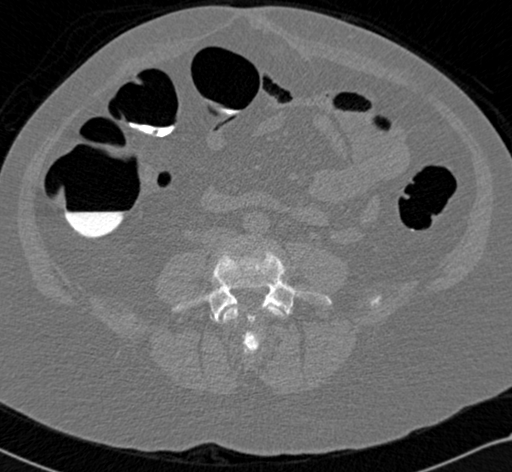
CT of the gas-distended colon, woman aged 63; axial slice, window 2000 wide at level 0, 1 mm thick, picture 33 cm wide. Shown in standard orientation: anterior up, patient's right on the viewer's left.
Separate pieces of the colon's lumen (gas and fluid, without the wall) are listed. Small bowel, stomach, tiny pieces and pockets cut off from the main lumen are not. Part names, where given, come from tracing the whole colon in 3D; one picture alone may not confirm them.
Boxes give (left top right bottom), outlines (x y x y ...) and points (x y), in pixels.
The fluid lies against the posterior wall of the bowel, so the patient is supine (face up).
Height: at the top of the iliac crests. The open lumen of the colon shows in 5 places.
1. Ascending colon, on the patient's right: (45 145 138 237); 4.4 cm wide; fluid fills about 20%, contrast-tagged, about 1000 HU, up to 19 mm deep, fluid at (67 209 124 237).
2. Ascending colon near the cecum, on the patient's right: (80 118 124 144); 1.5 cm wide; no fluid.
3. Transverse colon, on the patient's right: (109 69 177 136); 3.2 cm wide; 15% of it is fluid, contrast-tagged, about 1400 HU, up to 10 mm deep, fluid at (128 121 173 136).
4. Transverse colon, near the midline: (191 47 258 108); 3.4 cm wide; gas, with bright residue at its wall.
5. Descending colon near the sigmoid colon, on the patient's left: outline (429 166 446 169 455 181 455 188 442 208 437 213 430 213 429 225 416 229 405 224 401 218 399 200 410 198 411 195 405 192 405 189 408 185 413 185 414 177); 2.5 cm wide; no fluid.
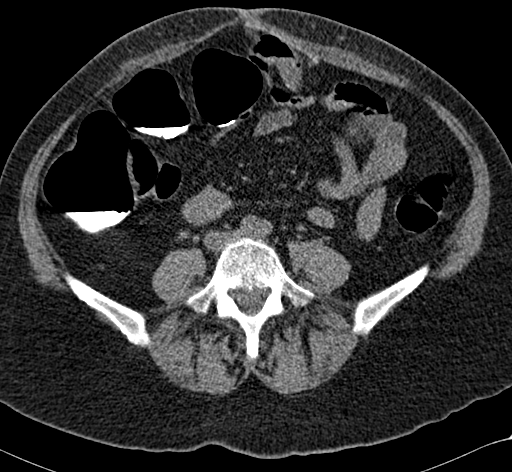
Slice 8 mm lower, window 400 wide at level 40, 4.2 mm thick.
The open lumen of the colon shows in 6 places.
1. Ascending colon near the cecum, on the patient's right: (45 112 131 227); 4.3 cm wide; about 10% fluid, tagged bright, near 910 HU, up to 12 mm deep, fluid at (65 209 126 227).
2. Transverse colon, on the patient's right: (114 71 187 137); 3.7 cm wide; fluid fills about 10%, tagged (1230 HU), up to 9 mm deep, fluid at (138 124 185 137).
3. Cecum-ascending junction, on the patient's right: outline (134 143 140 145 153 162 154 176 150 185 146 188 146 179 137 179 136 176 135 164 138 158 133 150); 1.3 cm wide; no fluid.
4. Transverse colon, near the midline: (194 51 260 125); 3.6 cm wide; almost all gas.
5. Sigmoid-descending junction, on the patient's left: (398 203 435 230); 1.5 cm wide; no fluid.
6. Descending colon, on the patient's left: (424 180 443 208); 0.8 cm wide; no fluid.
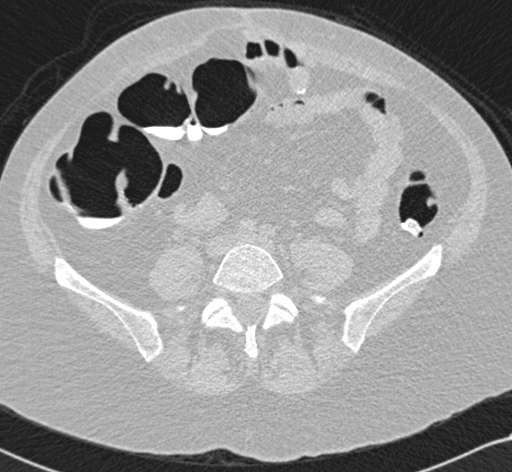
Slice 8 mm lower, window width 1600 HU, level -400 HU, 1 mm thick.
The open lumen of the colon shows in 3 places.
1. Cecum-ascending junction, on the patient's right: outline (101 112 111 118 108 141 119 141 122 126 134 128 157 153 161 171 151 191 133 205 125 194 129 179 122 167 113 182 114 205 120 219 103 227 87 227 79 217 82 213 87 216 88 212 72 201 57 162 65 154 68 162 72 160 85 121); 3.2 cm wide; fluid fills about 5%, tagged bright, near 720 HU, up to 9 mm deep, fluid at (79 214 120 227).
2. Transverse colon, on the patient's right: outline (211 59 240 63 254 95 251 104 219 133 204 131 195 140 188 134 167 138 147 131 119 110 119 97 124 90 148 74 157 74 165 78 165 90 173 84 176 93 186 98 190 111 180 126 200 124 193 75 198 66); 3.4 cm wide; about 10% fluid, contrast-tagged, about 1300 HU, up to 12 mm deep, fluid at (145 123 228 140).
3. Sigmoid-descending junction, on the patient's left: (400 185 436 226); 1.6 cm wide; gas, with bright residue at its wall.